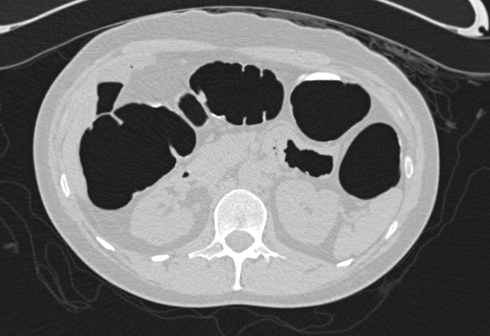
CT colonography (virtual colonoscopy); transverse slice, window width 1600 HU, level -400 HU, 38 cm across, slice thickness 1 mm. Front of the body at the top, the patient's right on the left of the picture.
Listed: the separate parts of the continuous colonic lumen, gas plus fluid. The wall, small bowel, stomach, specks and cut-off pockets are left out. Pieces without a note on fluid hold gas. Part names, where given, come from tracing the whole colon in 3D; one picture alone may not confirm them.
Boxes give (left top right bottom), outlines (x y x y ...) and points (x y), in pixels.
Patient prone (lying on the front): fluid settles along the front wall.
Height: about 12 cm above the iliac crests. 5 separate pieces of colon lumen.
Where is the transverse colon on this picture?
On the patient's right, outline (187 94 194 97 199 103 206 116 204 121 199 125 195 124 179 106 181 99), 1.4 cm wide; across the midline, (190 61 282 124), 3.7 cm wide; on the patient's left, (291 74 369 140), 4.8 cm wide, fluid fills about 5%, tagged bright, near 630 HU, up to 7 mm deep, fluid at (301 74 341 82).
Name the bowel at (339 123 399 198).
Descending colon, 4.3 cm wide.
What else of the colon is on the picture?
Hepatic flexure, on the patient's right, (80 103 195 208), 5.4 cm wide.